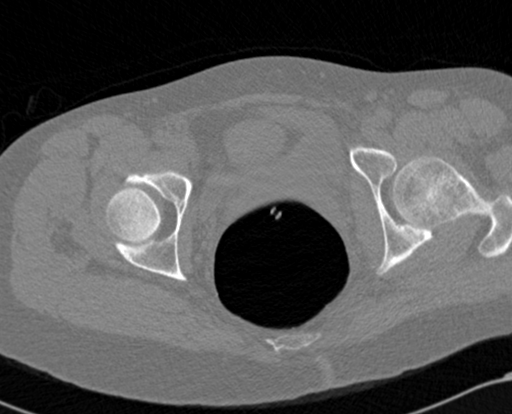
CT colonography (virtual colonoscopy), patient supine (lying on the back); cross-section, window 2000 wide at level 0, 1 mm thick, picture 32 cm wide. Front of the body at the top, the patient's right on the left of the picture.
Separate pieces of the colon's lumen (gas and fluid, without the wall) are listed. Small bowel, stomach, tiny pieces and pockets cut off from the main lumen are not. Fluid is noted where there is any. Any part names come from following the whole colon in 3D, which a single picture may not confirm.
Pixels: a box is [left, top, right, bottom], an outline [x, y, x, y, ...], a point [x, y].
Level: about 16 cm below the iliac crests. Colon lumen: one piece.
1. Rectum near the sigmoid colon, near the midline: [215, 203, 348, 327]; 6.7 cm wide.